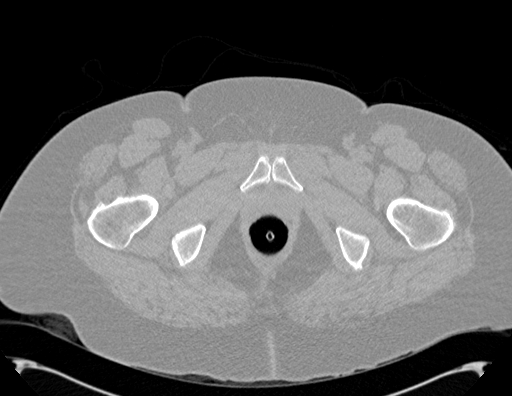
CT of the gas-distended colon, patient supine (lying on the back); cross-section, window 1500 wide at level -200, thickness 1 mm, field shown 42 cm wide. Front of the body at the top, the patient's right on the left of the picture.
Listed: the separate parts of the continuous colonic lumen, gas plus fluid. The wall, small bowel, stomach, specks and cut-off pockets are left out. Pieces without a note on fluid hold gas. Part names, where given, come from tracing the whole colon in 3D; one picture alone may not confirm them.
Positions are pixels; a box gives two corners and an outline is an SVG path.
Height: about 17 cm below the iliac crests. The open lumen of the colon shows in one place.
1. Rectum: x1=250 y1=217 x2=287 y2=252; 2.8 cm wide.